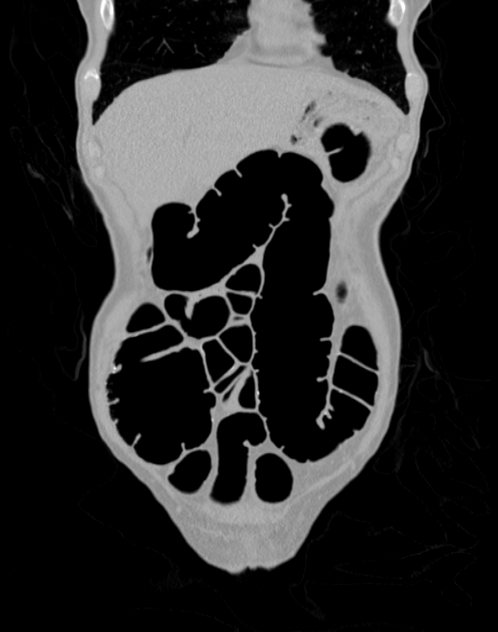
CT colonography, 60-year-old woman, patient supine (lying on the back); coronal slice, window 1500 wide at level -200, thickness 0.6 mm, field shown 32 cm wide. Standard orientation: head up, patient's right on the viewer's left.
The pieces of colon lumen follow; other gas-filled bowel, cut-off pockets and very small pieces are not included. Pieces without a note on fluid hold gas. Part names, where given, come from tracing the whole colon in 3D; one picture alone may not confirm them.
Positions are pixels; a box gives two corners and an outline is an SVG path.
Colon lumen: 6 pieces.
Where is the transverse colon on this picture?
Across the midline, outline M261 151L310 160L332 204L325 279L311 293L326 297L333 317L330 334L318 339L330 347L325 374L315 378L327 384L316 425L324 430L323 417L332 419V390L369 411L360 429L324 456L303 462L271 440L268 418L259 410L260 370L252 364L258 349L251 314L257 297L263 298L266 247L290 220L288 195H280L281 217L268 223L266 240L253 242L254 250L217 282L194 290L165 289L152 273L155 212L168 204L188 206L193 222L185 236L192 238L200 230L199 202L210 190L221 196L216 181L231 170L241 178L237 165Z, 4.5 cm wide; splenic flexure running into the transverse colon, on the patient's left, x1=322 y1=125 x2=368 y2=180, 1.9 cm wide; on the patient's left, outline M339 356L350 360L352 363L376 375V388L373 394L372 404L333 383Z, 1.8 cm wide; on the patient's left, outline M352 326L362 327L368 333L375 351L376 369L367 366L351 354L341 351L343 337L348 328Z, 1.8 cm wide.
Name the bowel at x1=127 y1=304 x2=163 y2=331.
Cecum near the ascending colon, 1.4 cm wide.
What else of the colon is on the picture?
Cecum, on the patient's right, x1=107 y1=326 x2=214 y2=463, 5.2 cm wide.